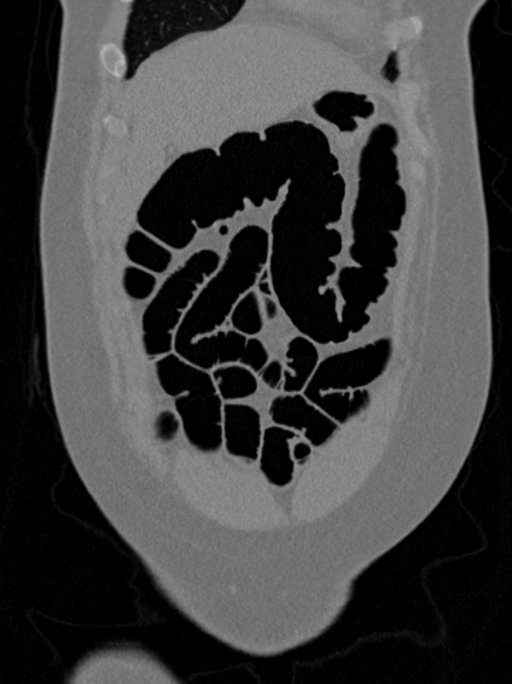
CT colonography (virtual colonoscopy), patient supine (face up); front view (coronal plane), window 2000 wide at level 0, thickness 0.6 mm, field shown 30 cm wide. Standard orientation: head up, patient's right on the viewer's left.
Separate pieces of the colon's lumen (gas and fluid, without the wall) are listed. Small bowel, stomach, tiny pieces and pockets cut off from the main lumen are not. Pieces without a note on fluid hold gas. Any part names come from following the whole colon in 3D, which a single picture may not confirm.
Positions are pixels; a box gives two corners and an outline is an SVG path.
4 separate pieces of colon lumen.
| Part | Side | Place | Width |
| --- | --- | --- | --- |
| ascending colon | on the patient's right | x1=125 y1=268 x2=154 y2=298 | 1.5 cm |
| ascending colon near the hepatic flexure | on the patient's right | outline M135 232L142 233L146 238L164 248L169 254V260L166 263L165 268L161 271H155L130 258L126 247L130 235Z | 1.5 cm |
| transverse colon running into the hepatic flexure | across the midline | outline M293 122L322 132L336 160L331 174L344 184L338 219L324 224L340 236V249L327 258L333 271L317 287L319 295L331 289L339 324L346 305L338 283L341 270L362 267L351 254L362 153L379 126L395 134L394 182L404 197L399 226L387 231L396 243L395 261L384 268L382 293L363 310L366 323L338 342H318L301 331L275 291L273 220L290 178L273 200L263 197L255 205L244 196L242 209L204 227L191 219L195 231L181 247L138 220L144 199L184 154L210 149L219 157L220 147L235 134L255 132L264 142L267 128Z | 4.0 cm |
| cecum | on the patient's right | x1=160 y1=414 x2=176 y2=436 | 0.8 cm |